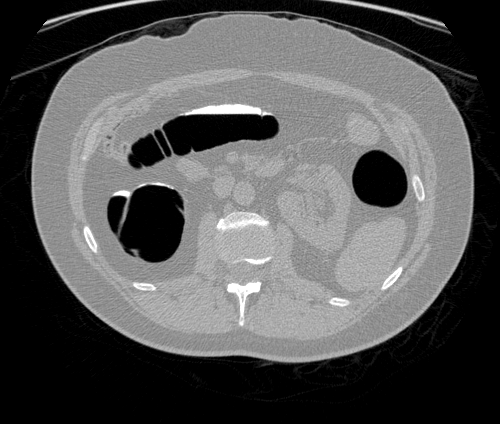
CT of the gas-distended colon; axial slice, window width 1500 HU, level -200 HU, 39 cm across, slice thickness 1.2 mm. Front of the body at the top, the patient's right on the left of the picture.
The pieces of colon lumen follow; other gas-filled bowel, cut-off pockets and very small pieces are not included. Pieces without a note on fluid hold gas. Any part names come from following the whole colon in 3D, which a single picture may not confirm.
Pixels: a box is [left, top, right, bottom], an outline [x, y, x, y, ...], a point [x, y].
Position: prone, as the fluid layers on the anterior side.
The slice lies about 9 cm above the iliac crests. 6 separate pieces of colon lumen.
| Part | Side | Place | Width | Content |
| --- | --- | --- | --- | --- |
| ascending colon | on the patient's right | outline [118, 191, 127, 191, 129, 193, 129, 196, 125, 197, 121, 210, 121, 215, 118, 220, 115, 232, 113, 231, 108, 218, 108, 206, 110, 200, 114, 197, 114, 194] | 1.1 cm | about 20% fluid, contrast-tagged, about 1140 HU, up to 5 mm deep, fluid at [114, 191, 129, 197] |
| ascending colon | on the patient's right | [120, 186, 183, 261] | 4.4 cm | gas-filled; some tagged residue lies along the wall |
| transverse colon running into the right colic (hepatic) flexure | on the patient's right | outline [148, 135, 152, 136, 163, 157, 149, 165, 145, 165, 140, 161, 140, 166, 134, 166, 131, 164, 129, 159, 129, 156, 133, 154, 132, 146, 140, 139, 144, 139] | 1.9 cm | gas |
| transverse colon near the right colic (hepatic) flexure | on the patient's right | [155, 130, 170, 155] | 0.5 cm | gas |
| transverse colon | near the midline | [163, 104, 277, 154] | 3.1 cm | 20% of it is fluid, tagged bright, near 720 HU, up to 10 mm deep, fluid at [181, 104, 269, 116] |
| descending colon | on the patient's left | [353, 151, 406, 206] | 3.9 cm | gas |
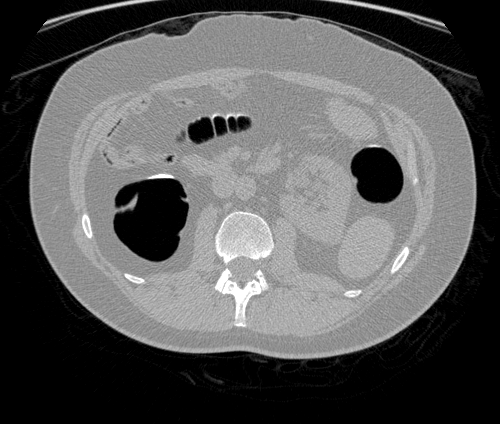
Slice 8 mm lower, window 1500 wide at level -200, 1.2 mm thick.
5 separate pieces of colon lumen.
| Part | Side | Place | Width | Content |
| --- | --- | --- | --- | --- |
| ascending colon | on the patient's right | [114, 174, 187, 260] | 4.2 cm | under 5% fluid, contrast-tagged, about 850 HU, up to 5 mm deep, fluid at [148, 174, 171, 179] |
| transverse colon | on the patient's right | [188, 118, 213, 142] | 1.4 cm | gas |
| transverse colon | near the midline | [214, 117, 226, 133] | 0.8 cm | gas |
| transverse colon | near the midline | [226, 114, 248, 130] | 0.6 cm | gas |
| descending colon | on the patient's left | [351, 145, 402, 202] | 3.5 cm | gas |
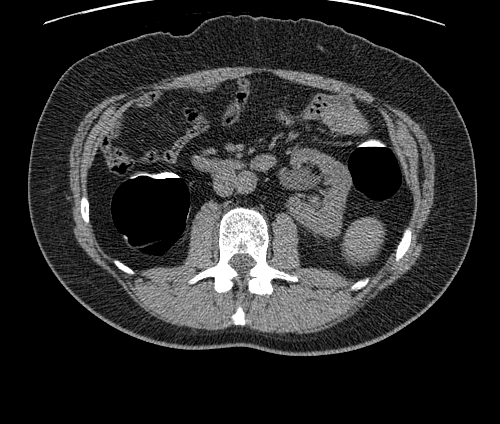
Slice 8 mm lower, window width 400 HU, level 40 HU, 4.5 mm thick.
2 separate pieces of colon lumen.
| Part | Side | Place | Width | Content |
| --- | --- | --- | --- | --- |
| ascending colon | on the patient's right | [112, 173, 188, 244] | 4.8 cm | about 5% fluid, contrast-tagged, about 1180 HU, up to 6 mm deep, fluid at [146, 173, 178, 180] |
| descending colon | on the patient's left | [349, 142, 400, 198] | 3.6 cm | fluid fills about 5%, contrast-tagged, about 660 HU, up to 5 mm deep, fluid at [360, 142, 383, 148] |